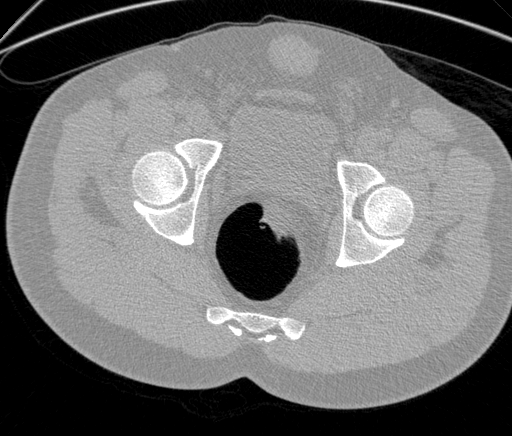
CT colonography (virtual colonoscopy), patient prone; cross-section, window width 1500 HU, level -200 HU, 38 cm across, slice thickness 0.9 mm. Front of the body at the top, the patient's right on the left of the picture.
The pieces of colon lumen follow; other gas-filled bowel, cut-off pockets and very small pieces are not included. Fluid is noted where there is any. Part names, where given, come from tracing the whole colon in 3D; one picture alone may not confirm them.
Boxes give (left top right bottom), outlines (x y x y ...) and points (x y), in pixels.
Level: about 13 cm below the top of the iliac crests. The open lumen of the colon shows in one place.
1. Rectum, near the midline: outline (249 203 260 206 262 214 257 222 267 225 274 242 282 244 284 240 297 253 298 263 290 280 282 290 264 299 251 298 237 290 216 253 222 225 233 212); 4.4 cm wide.